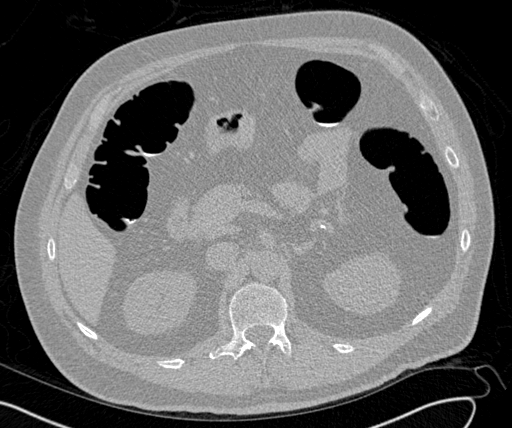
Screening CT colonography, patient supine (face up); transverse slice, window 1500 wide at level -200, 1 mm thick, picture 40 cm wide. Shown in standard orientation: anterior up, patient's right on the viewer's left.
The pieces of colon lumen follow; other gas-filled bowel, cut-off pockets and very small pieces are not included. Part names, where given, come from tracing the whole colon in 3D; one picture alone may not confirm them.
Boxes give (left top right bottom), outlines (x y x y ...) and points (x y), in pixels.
Level: about 13 cm above the top of the iliac crests. Colon lumen: 3 pieces.
1. Hepatic flexure running into the ascending colon, on the patient's right: outline (171 81 190 87 192 104 186 119 172 125 177 132 172 141 164 142 164 149 147 152 135 144 137 151 123 150 145 160 141 166 147 170 148 181 142 212 135 218 120 217 125 226 116 230 93 213 87 201 87 187 101 187 89 180 94 177 89 173 92 166 108 162 95 159 95 152 102 141 108 140 104 136 108 122 121 124 114 116 121 105 149 86); 3.9 cm wide; gas-filled; some tagged residue lies along the wall.
2. Transverse colon, on the patient's left: (296 61 360 127); 3.4 cm wide; a little fluid, tagged bright, near 610 HU, up to 5 mm deep, fluid at (318 122 338 127).
3. Left colic (splenic) flexure running into the transverse colon, on the patient's left: outline (378 129 407 133 422 146 420 153 429 154 436 165 446 189 449 210 441 233 425 234 416 230 405 218 408 206 389 178 396 167 390 164 379 168 362 154 360 140 368 131); 3.6 cm wide; gas-filled, no fluid.
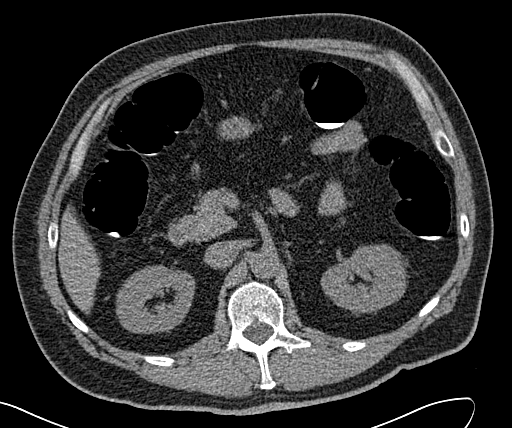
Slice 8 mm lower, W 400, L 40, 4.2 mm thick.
Colon lumen: 5 pieces.
1. Hepatic flexure running into the ascending colon, on the patient's right: (84 152 146 236); 3.6 cm wide; a little fluid, tagged bright, near 410 HU, up to 6 mm deep, fluid at (108 229 120 236).
2. Transverse colon running into the hepatic flexure, on the patient's right: outline (177 74 193 79 201 92 198 110 187 125 174 129 166 122 164 127 174 135 173 138 167 144 158 140 159 148 152 152 140 151 127 141 121 145 115 142 113 128 124 134 115 122 119 109 128 103 137 108 140 105 134 99 137 90); 3.7 cm wide; gas-filled, no fluid.
3. Transverse colon, on the patient's left: (302 65 320 87); 0.9 cm wide; no fluid.
4. Transverse colon, on the patient's left: (305 64 363 128); 3.6 cm wide; fluid fills about 5%, tagged (1040 HU), up to 5 mm deep, fluid at (317 122 342 128).
5. Left colic (splenic) flexure, on the patient's left: outline (383 139 394 140 397 146 400 143 410 152 422 154 433 164 429 169 437 170 441 175 443 179 440 182 445 185 448 197 448 222 444 232 418 234 398 218 398 205 404 201 411 203 414 198 402 196 391 176 392 168 403 158 403 153 400 151 396 157 395 148 389 160 383 162 376 158 374 144); 3.2 cm wide; gas-filled; some tagged residue lies along the wall.
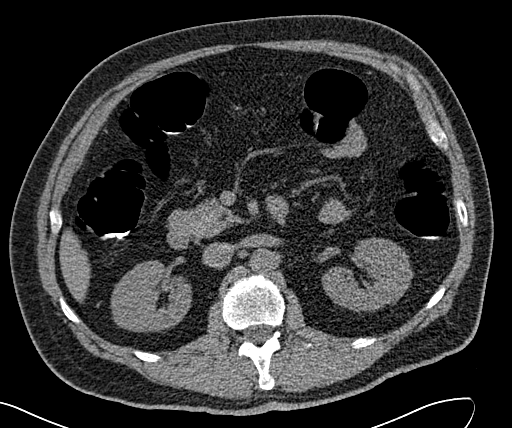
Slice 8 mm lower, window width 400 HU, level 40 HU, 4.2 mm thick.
6 separate pieces of colon lumen.
1. Hepatic flexure running into the ascending colon, on the patient's right: (78 172 143 237); 3.2 cm wide; about 5% fluid, contrast-tagged, about 590 HU, up to 7 mm deep, fluid at (103 229 128 237).
2. Hepatic flexure, on the patient's right: (120 162 138 170); 0.6 cm wide; gas only.
3. Transverse colon running into the hepatic flexure, on the patient's right: (124 73 204 141); 3.8 cm wide; gas, with bright residue at its wall.
4. Transverse colon, on the patient's left: outline (324 70 349 74 363 85 366 92 365 101 342 126 341 135 330 141 320 136 319 126 322 121 332 123 334 120 310 106 306 99 306 87 310 78); 3.6 cm wide; gas only.
5. Left colic (splenic) flexure, on the patient's left: (396 200 447 234); 2.2 cm wide; gas only.
6. Left colic (splenic) flexure, on the patient's left: (409 171 442 192); 1.4 cm wide; filled with gas.